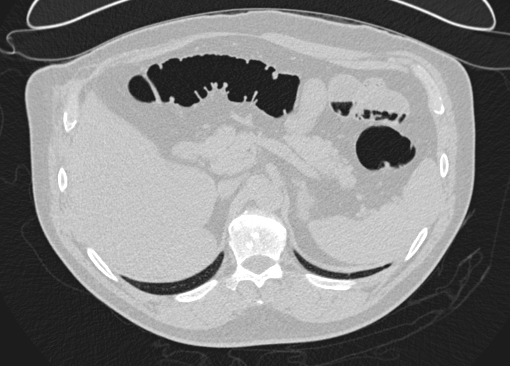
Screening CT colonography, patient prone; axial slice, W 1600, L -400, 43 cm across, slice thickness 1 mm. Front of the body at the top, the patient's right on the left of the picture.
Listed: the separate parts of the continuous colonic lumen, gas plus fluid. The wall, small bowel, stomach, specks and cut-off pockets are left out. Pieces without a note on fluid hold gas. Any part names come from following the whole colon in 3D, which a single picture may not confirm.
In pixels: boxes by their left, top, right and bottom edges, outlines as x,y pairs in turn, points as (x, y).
The slice lies about 15 cm above the top of the iliac crests. 3 separate pieces of colon lumen.
Transverse colon near the right colic (hepatic) flexure, on the patient's right, at (l=129, t=76, r=154, b=101): 1.6 cm wide. Transverse colon, across the midline, at outline (204,55,242,59,246,64,250,60,259,61,265,65,264,70,274,69,273,80,279,74,296,76,298,83,291,109,287,112,283,108,278,116,267,113,256,104,256,89,250,100,246,100,245,94,241,101,231,100,226,81,219,88,216,81,209,82,210,89,204,85,203,97,194,89,198,101,190,105,175,102,173,95,163,101,148,76,149,68,155,64,161,70,170,59,181,62): 3.0 cm wide. Descending colon, on the patient's left, at (l=356, t=127, r=414, b=168): 3.0 cm wide.